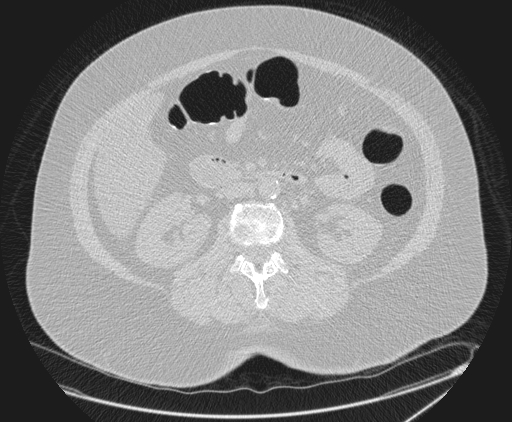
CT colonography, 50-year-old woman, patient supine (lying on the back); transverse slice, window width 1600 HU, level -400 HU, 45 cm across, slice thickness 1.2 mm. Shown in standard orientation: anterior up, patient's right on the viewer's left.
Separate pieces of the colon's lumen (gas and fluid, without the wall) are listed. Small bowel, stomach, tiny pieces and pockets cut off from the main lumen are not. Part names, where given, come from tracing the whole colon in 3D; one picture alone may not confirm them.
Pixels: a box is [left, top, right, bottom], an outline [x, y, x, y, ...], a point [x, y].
Level: about 6 cm above the top of the iliac crests. The open lumen of the colon shows in 5 places.
| Part | Side | Place | Width | Content |
| --- | --- | --- | --- | --- |
| transverse colon running into the right colic (hepatic) flexure | on the patient's right | outline [175, 105, 179, 108, 185, 119, 184, 124, 180, 128, 170, 122, 169, 119, 169, 114] | 1.2 cm | no fluid |
| transverse colon near the right colic (hepatic) flexure | on the patient's right | [180, 71, 245, 122] | 3.8 cm | no fluid |
| transverse colon | near the midline | [255, 57, 298, 105] | 3.4 cm | gas-filled, no fluid |
| transverse colon | on the patient's left | [363, 130, 401, 162] | 2.6 cm | gas only |
| descending colon | on the patient's left | [381, 185, 411, 214] | 2.4 cm | gas only |